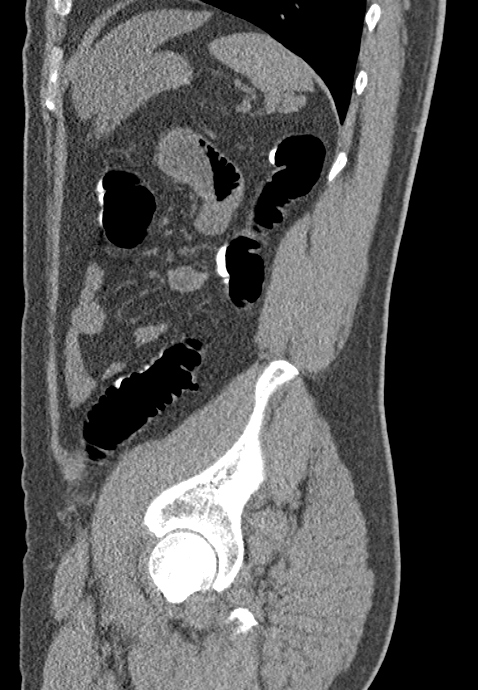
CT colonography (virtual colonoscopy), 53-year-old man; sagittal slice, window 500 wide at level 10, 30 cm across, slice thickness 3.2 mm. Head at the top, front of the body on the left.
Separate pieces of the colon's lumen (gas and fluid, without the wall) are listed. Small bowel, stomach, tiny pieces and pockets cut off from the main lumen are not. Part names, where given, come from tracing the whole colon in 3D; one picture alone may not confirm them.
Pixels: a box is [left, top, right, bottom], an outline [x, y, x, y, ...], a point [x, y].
The fluid lies against the anterior wall of the bowel, so the patient is prone (face down).
The plane lies 7 cm left of the midline. The open lumen of the colon shows in 4 places.
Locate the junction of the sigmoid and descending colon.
Outline [178, 346, 196, 353, 199, 358, 190, 367, 176, 362, 178, 369, 189, 376, 189, 382, 196, 385, 195, 389, 181, 386, 178, 394, 170, 389, 170, 401, 162, 400, 162, 407, 155, 404, 153, 414, 147, 412, 139, 425, 124, 436, 118, 435, 118, 440, 106, 448, 86, 438, 87, 426, 91, 424, 89, 415, 95, 414, 95, 406, 104, 405, 100, 400, 109, 397, 109, 388, 119, 391, 117, 381, 129, 380, 134, 373, 141, 376, 149, 370, 147, 367, 153, 367, 165, 353], 2.6 cm wide, a trace of fluid.
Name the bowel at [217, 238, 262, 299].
Descending colon, 2.4 cm wide, fluid fills about 15%, tagged bright, near 640 HU, up to 9 mm deep, fluid at [217, 246, 230, 276] and [225, 279, 230, 289].
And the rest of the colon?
Transverse colon, [98, 173, 153, 247], 2.8 cm wide, fluid fills about 5%, tagged (430 HU), up to 6 mm deep, fluid at [98, 181, 106, 204] and [99, 209, 104, 224].
Descending colon, outline [301, 137, 316, 138, 322, 147, 323, 155, 317, 176, 305, 193, 285, 195, 285, 200, 279, 203, 271, 201, 270, 205, 278, 212, 279, 218, 270, 219, 267, 225, 263, 224, 258, 219, 263, 195, 274, 181, 275, 175, 288, 167, 286, 162, 276, 164, 276, 153, 285, 141], 2.3 cm wide, gas, with bright residue at its wall.